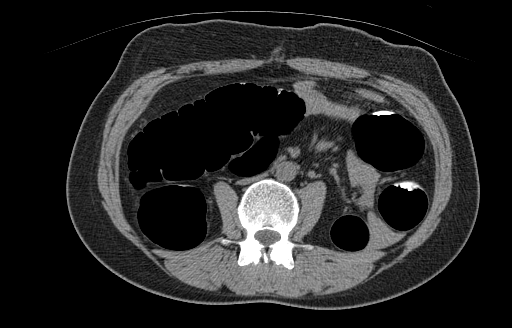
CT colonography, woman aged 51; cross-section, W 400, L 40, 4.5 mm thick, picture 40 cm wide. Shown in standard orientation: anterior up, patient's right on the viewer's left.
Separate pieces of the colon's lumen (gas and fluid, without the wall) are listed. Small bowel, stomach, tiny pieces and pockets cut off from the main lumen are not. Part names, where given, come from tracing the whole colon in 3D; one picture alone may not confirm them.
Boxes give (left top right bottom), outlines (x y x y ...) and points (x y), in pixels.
Position: prone, as the fluid layers on the anterior side.
Level: about 7 cm above the iliac crests. The open lumen of the colon shows in 6 places.
Transverse colon near the hepatic flexure, on the patient's right, at outline (234 85 254 85 260 95 264 88 274 89 277 100 283 91 292 94 301 101 302 116 280 131 258 129 255 133 250 128 251 142 247 147 230 152 216 169 204 167 196 177 167 178 160 166 158 179 139 184 133 180 132 175 140 169 130 168 129 147 139 133 145 134 150 123 161 121 168 114 175 113 179 118 183 107 195 108 195 103 202 100 206 104 210 93): 4.8 cm wide, gas-filled, no fluid. Ascending colon near the hepatic flexure, on the patient's right, at (139 187 205 248): 4.7 cm wide, no fluid. Descending colon, on the patient's left, at (332 217 366 249): 2.5 cm wide, gas-filled, no fluid. Transverse colon, on the patient's left, at (355 119 363 138): 0.5 cm wide, filled with gas. Transverse colon, on the patient's left, at (358 111 422 170): 4.1 cm wide, a little fluid, tagged (730 HU), up to 5 mm deep, fluid at (373 111 393 117). Transverse colon, on the patient's left, at (379 182 426 228): 3.4 cm wide, 10% of it is fluid, contrast-tagged, about 350 HU, up to 8 mm deep, fluid at (395 182 419 191).
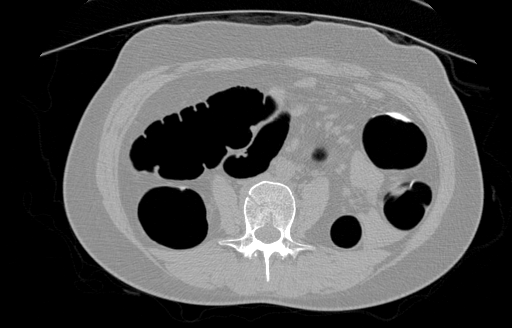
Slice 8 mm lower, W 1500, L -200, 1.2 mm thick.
The open lumen of the colon shows in 5 places.
Transverse colon near the hepatic flexure, on the patient's right, at outline (238 86 256 89 262 94 263 105 267 97 274 105 265 118 248 127 251 136 246 145 225 145 226 152 215 166 209 168 203 162 201 173 189 179 163 177 158 164 151 171 134 166 132 146 140 136 147 137 145 130 152 123 163 124 164 118 172 114 181 122 180 112 185 108 191 106 196 112 200 103 208 108 209 97): 4.2 cm wide, filled with gas. Ascending colon, on the patient's right, at (138 187 207 248): 4.4 cm wide, filled with gas. Descending colon, on the patient's left, at (331 216 360 247): 2.3 cm wide, filled with gas. Transverse colon, on the patient's left, at (363 112 426 168): 4.2 cm wide, fluid fills about 5%, contrast-tagged, about 610 HU, up to 9 mm deep, fluid at (384 112 411 122). Transverse colon, on the patient's left, at outline (414 183 422 183 429 188 430 200 428 204 421 204 424 210 417 223 410 228 402 229 390 222 384 212 384 206 389 198 393 197 395 200 406 191 410 191): 2.5 cm wide, no fluid.
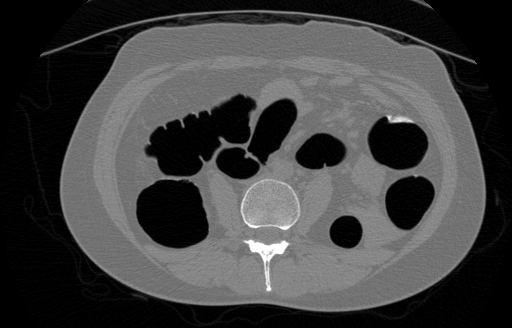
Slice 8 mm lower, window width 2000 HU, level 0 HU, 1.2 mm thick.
Colon lumen: 5 pieces.
Ascending colon, on the patient's right, at (137 180 207 247): 4.9 cm wide, gas-filled, no fluid. Transverse colon near the hepatic flexure, on the patient's right, at outline (238 95 249 98 254 104 247 112 249 136 246 141 231 142 219 135 219 144 209 159 199 154 202 164 190 175 166 174 158 158 147 153 146 149 152 144 151 136 159 127 166 130 168 123 178 120 184 128 183 120 188 115 198 118 206 111 210 116 212 110): 3.4 cm wide, no fluid. Descending colon, on the patient's left, at (330 216 361 247): 2.4 cm wide, filled with gas. Transverse colon, on the patient's left, at (369 116 427 168): 3.9 cm wide, about 5% fluid, tagged bright, near 550 HU, up to 6 mm deep, fluid at (388 116 415 123). Transverse colon, on the patient's left, at (386 177 433 228): 3.3 cm wide, filled with gas.